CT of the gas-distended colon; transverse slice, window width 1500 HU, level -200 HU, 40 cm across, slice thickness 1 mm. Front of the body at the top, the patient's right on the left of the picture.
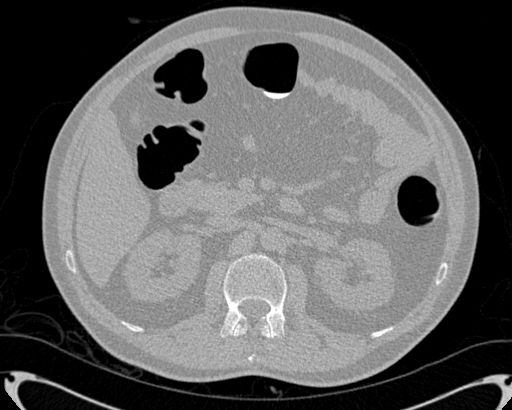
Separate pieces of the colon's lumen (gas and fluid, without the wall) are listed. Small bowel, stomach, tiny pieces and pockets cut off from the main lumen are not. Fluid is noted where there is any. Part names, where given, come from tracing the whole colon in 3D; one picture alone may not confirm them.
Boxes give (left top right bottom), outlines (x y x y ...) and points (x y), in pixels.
Position: supine (face up), as the fluid layers on the back side.
The slice lies about 12 cm above the top of the iliac crests. 4 separate pieces of colon lumen.
Ascending colon near the hepatic flexure, on the patient's right, at (138 126 200 188): 2.9 cm wide. Transverse colon near the hepatic flexure, on the patient's right, at (154 49 206 102): 2.7 cm wide. Transverse colon, near the midline, at (244 43 297 98): 3.5 cm wide, about 5% fluid, tagged (840 HU), up to 7 mm deep, fluid at (263 90 288 98). Descending colon, on the patient's left, at (398 176 437 224): 2.9 cm wide.
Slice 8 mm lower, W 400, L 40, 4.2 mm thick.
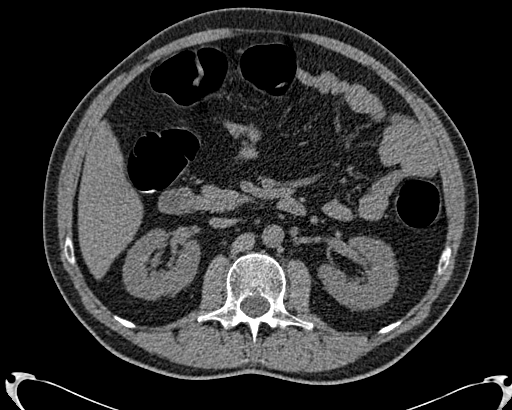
The open lumen of the colon shows in 5 places.
Ascending colon near the hepatic flexure, on the patient's right, at outline (177 130 192 135 196 140 192 158 180 148 179 153 185 163 167 184 158 188 153 176 144 172 143 177 149 188 138 187 130 173 132 160 139 158 135 149 138 142 145 138 150 143 152 133 161 139 165 132): 3.0 cm wide. Transverse colon near the hepatic flexure, on the patient's right, at outline (180 55 183 55 195 69 195 74 188 86 194 89 196 97 188 103 180 103 166 91 155 89 151 79 155 70 160 69 164 72 167 69 165 62): 2.2 cm wide. Transverse colon, on the patient's right, at (200 49 225 88): 1.7 cm wide. Transverse colon, near the midline, at (241 45 294 85): 2.9 cm wide. Descending colon, on the patient's left, at (398 184 437 226): 2.8 cm wide.
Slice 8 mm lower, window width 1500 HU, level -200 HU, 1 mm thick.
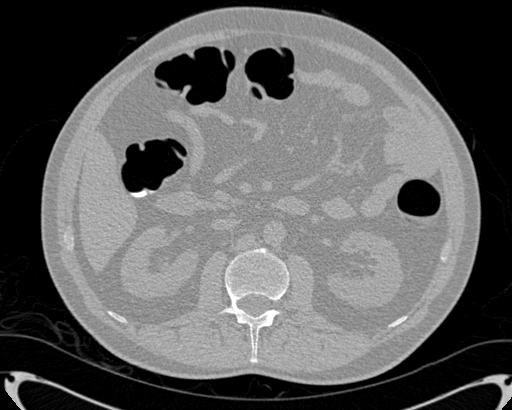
4 separate pieces of colon lumen.
Ascending colon near the hepatic flexure, on the patient's right, at (122 139 185 196): 3.1 cm wide, 5% of it is fluid, tagged (580 HU), up to 8 mm deep, fluid at (130 187 153 196). Transverse colon near the hepatic flexure, on the patient's right, at outline (204 47 217 49 220 60 227 69 229 67 225 51 230 52 233 56 233 67 227 73 225 90 220 98 194 104 186 97 192 88 191 84 187 83 181 89 172 88 165 80 157 77 155 71 160 64 183 54 194 60 195 51): 3.0 cm wide. Transverse colon, near the midline, at (245 48 293 98): 2.7 cm wide. Descending colon, on the patient's left, at (398 180 439 215): 2.7 cm wide.